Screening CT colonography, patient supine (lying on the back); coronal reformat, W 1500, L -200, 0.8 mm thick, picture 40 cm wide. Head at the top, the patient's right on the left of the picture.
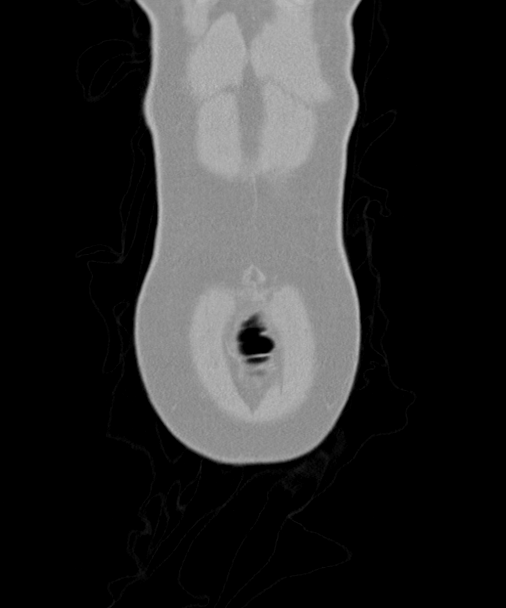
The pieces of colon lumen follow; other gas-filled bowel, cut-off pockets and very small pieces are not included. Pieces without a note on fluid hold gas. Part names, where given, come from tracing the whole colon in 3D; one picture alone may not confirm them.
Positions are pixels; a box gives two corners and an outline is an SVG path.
The open lumen of the colon shows in one place.
1. Cecum, near the midline: x1=239 y1=328 x2=272 y2=354; 1.5 cm wide.